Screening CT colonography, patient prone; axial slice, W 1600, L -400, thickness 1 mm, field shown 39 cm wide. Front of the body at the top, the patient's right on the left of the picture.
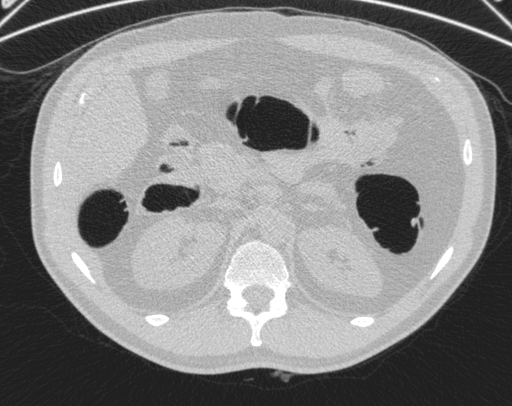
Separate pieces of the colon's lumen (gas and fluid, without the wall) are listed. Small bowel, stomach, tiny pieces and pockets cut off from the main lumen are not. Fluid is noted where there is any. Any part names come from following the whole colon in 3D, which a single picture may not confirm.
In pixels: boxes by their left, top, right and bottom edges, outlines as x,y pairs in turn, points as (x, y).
Height: about 17 cm above the top of the iliac crests. Colon lumen: 3 pieces.
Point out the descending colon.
On the patient's left, (l=356, t=175, r=418, b=252), 4.0 cm wide.
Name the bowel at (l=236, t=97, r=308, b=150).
Transverse colon, 3.7 cm wide.
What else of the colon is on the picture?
Right colic (hepatic) flexure, on the patient's right, (l=79, t=191, r=127, b=246), 3.3 cm wide.